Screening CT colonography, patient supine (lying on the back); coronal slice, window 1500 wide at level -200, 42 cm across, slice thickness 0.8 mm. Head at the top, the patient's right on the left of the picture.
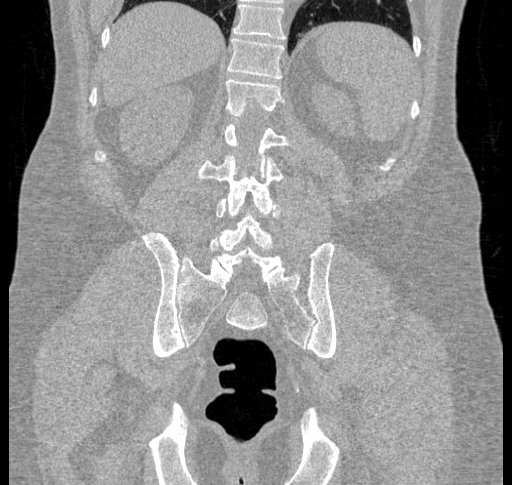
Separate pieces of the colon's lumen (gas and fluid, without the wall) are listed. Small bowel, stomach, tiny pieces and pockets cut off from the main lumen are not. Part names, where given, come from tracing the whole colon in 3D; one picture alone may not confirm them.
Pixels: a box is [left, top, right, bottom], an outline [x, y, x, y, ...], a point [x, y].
One piece of colon lumen.
1. Rectum, near the midline: [206, 339, 276, 439]; 3.6 cm wide; filled with gas.